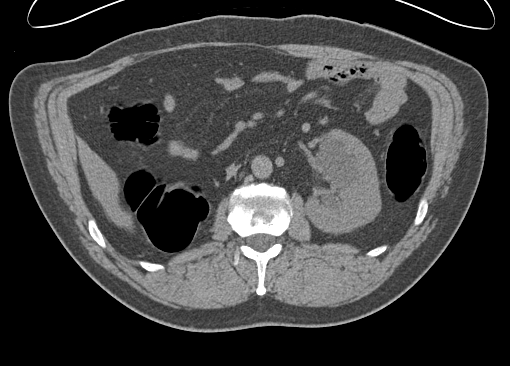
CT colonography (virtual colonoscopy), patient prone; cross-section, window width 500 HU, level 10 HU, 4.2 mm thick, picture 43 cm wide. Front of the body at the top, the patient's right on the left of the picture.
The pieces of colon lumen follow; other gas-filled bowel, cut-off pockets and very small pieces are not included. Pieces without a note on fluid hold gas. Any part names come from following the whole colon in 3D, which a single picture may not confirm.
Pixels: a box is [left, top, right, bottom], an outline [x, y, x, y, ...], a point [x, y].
The slice lies about 9 cm above the iliac crests. The open lumen of the colon shows in 4 places.
Right colic (hepatic) flexure, on the patient's right, at [110, 105, 157, 139]: 2.0 cm wide. Cecum-ascending junction, on the patient's right, at outline [139, 172, 148, 175, 152, 180, 152, 185, 142, 197, 136, 207, 133, 208, 127, 196, 125, 188, 128, 180, 133, 175]: 1.9 cm wide. Ascending colon near the right colic (hepatic) flexure, on the patient's right, at outline [161, 186, 149, 215, 150, 219, 173, 191, 191, 194, 195, 199, 200, 197, 207, 204, 203, 216, 198, 206, 195, 206, 197, 221, 193, 234, 188, 243, 177, 250, 165, 250, 157, 246, 138, 216, 149, 196]: 3.7 cm wide. Descending colon, on the patient's left, at [387, 128, 425, 194]: 2.9 cm wide.